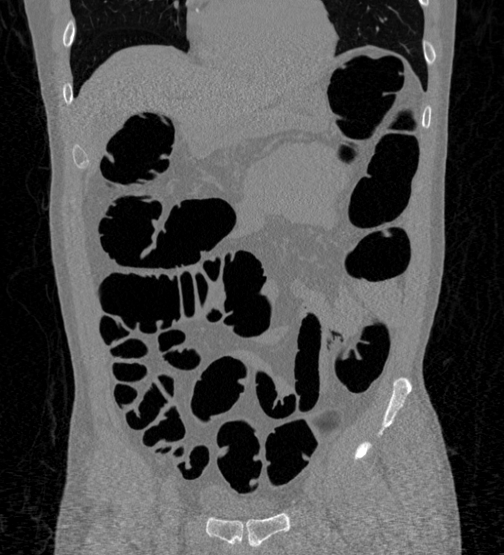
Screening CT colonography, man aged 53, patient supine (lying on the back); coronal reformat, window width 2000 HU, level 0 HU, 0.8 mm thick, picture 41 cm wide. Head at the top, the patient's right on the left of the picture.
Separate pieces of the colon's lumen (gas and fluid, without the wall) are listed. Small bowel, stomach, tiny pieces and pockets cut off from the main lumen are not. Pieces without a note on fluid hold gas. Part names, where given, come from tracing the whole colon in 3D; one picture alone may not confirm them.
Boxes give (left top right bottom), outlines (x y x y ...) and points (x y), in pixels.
Colon lumen: 16 pieces.
Colon, on the patient's right, at (99 196 235 268): 4.1 cm wide. Colon, on the patient's right, at (100 113 173 183): 3.9 cm wide. Colon, on the patient's right, at (100 273 179 333): 3.7 cm wide. Colon, on the patient's right, at (181 272 193 316): 0.9 cm wide. Colon, near the midline, at (191 357 245 419): 3.3 cm wide. Colon, on the patient's right, at (196 274 206 302): 0.8 cm wide. Colon, on the patient's right, at (204 258 219 280): 1.1 cm wide. Colon, near the midline, at (217 421 261 493): 2.7 cm wide. Colon, near the midline, at (223 251 270 336): 3.1 cm wide. Colon, on the patient's left, at (266 419 316 484): 2.9 cm wide. Colon, on the patient's left, at (327 56 403 138): 4.3 cm wide. Colon, on the patient's left, at outline (375 325 382 325 386 329 389 341 387 355 378 376 364 390 355 392 337 376 336 361 346 360 350 357 351 351 356 360 362 360 357 344 359 342 370 343 369 340 361 337 366 327): 2.4 cm wide. Colon, on the patient's left, at (341 146 352 160): 0.8 cm wide. Colon, on the patient's left, at (346 227 409 281): 3.6 cm wide. Colon, on the patient's left, at (349 134 418 227): 3.8 cm wide. Colon, on the patient's left, at (392 113 413 129): 1.2 cm wide.